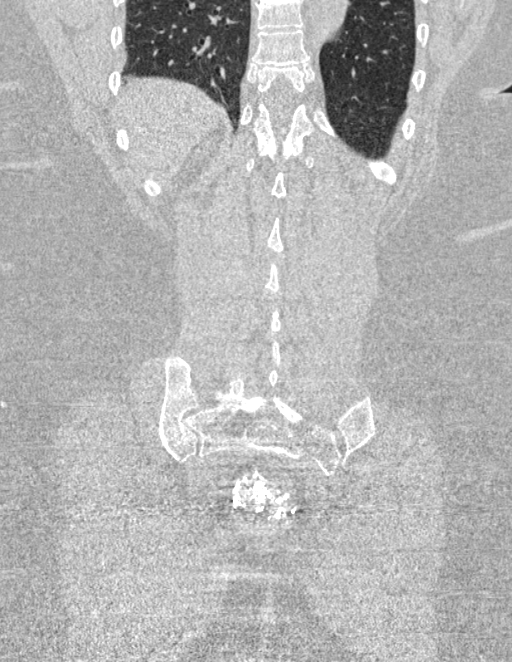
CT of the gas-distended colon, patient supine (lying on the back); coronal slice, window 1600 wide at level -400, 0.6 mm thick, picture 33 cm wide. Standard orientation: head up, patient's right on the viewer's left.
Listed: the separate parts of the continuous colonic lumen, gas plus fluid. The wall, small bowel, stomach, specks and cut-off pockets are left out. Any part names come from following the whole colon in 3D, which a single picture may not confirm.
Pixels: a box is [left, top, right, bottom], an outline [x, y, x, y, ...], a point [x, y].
The open lumen of the colon shows in one place.
1. Loop of colon, near the midline: [231, 476, 296, 530]; 2.5 cm wide; fluid-filled, almost no gas, contrast-tagged, about 360 HU.